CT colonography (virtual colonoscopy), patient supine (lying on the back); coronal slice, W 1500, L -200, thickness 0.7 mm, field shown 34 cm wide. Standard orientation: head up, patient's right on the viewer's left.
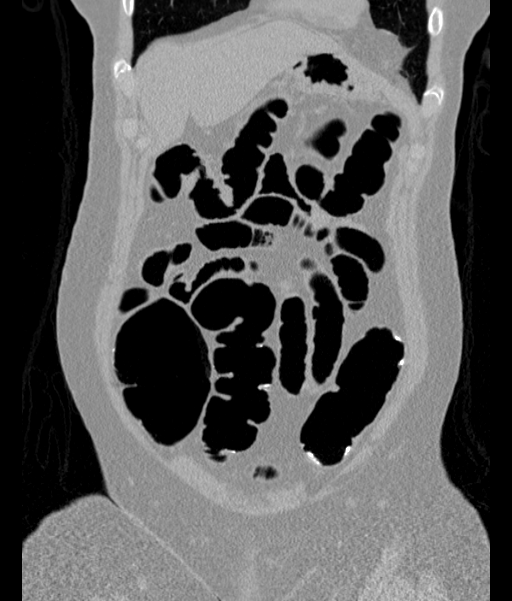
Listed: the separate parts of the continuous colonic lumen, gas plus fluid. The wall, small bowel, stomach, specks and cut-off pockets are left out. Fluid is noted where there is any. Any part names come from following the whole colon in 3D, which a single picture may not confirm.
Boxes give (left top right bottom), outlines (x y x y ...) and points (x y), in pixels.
The open lumen of the colon shows in 9 places.
1. Cecum, on the patient's right: (115 299 209 443); 5.6 cm wide.
2. Cecum-ascending junction, on the patient's right: (120 289 146 311); 1.1 cm wide.
3. Hepatic flexure, on the patient's right: outline (182 145 186 145 192 149 191 156 194 158 197 157 199 164 188 172 179 173 180 183 178 191 173 197 169 197 154 175 156 160 169 149); 1.8 cm wide.
4. Transverse colon running into the hepatic flexure, near the midline: outline (275 100 284 101 286 110 281 117 267 107 264 111 273 120 275 129 268 131 269 145 255 146 263 158 255 167 257 175 252 193 230 215 213 218 200 215 194 199 190 197 201 178 200 170 204 178 212 181 211 187 217 189 218 199 226 207 232 207 234 189 225 182 230 175 222 171 224 155 236 145 240 132 253 114); 2.1 cm wide.
5. Sigmoid colon, near the midline: outline (226 278 248 287 263 284 273 296 271 322 254 345 269 348 275 360 270 382 256 387 267 395 268 415 245 422 256 429 254 440 244 449 219 449 216 455 224 457 218 460 203 440 204 418 211 397 232 398 215 383 234 373 215 368 215 350 227 346 216 338 244 318 209 329 191 307 210 283); 2.8 cm wide.
6. Transverse colon, on the patient's left: (296 165 323 199); 1.7 cm wide.
7. Sigmoid colon, on the patient's left: outline (372 329 386 329 402 344 395 380 372 421 350 437 350 445 343 449 341 458 323 464 310 449 304 448 302 428 320 397 330 391 338 392 336 379 341 365 354 344); 3.5 cm wide; gas, with bright residue at its wall.
8. Descending colon, on the patient's left: outline (337 120 342 124 344 129 342 133 336 137 338 142 337 151 332 156 327 157 320 152 319 149 314 145 314 141 322 134 322 132 330 123 336 122); 1.4 cm wide.
9. Transverse colon near the splenic flexure, on the patient's left: outline (387 114 397 117 399 124 396 126 396 138 386 139 390 154 382 164 382 183 374 193 359 194 363 201 356 211 333 215 324 209 321 200 330 190 334 191 335 176 344 172 345 163 364 132 375 130 372 120); 2.6 cm wide.